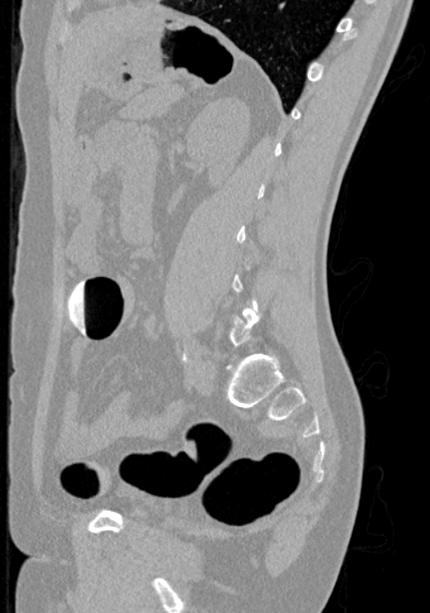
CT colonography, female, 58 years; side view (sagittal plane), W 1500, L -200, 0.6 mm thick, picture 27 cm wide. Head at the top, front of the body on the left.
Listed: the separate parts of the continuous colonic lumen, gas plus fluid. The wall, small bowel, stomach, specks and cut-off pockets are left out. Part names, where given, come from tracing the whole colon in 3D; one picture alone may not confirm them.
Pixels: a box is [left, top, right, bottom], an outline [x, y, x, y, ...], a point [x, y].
The fluid lies against the front wall of the bowel, so the patient is prone.
The plane lies 3 cm left of the midline. Colon lumen: 4 pieces.
1. Sigmoid colon: [61, 464, 98, 497]; 1.8 cm wide; filled with gas.
2. Transverse colon: [68, 277, 122, 338]; 3.4 cm wide; 30% of it is fluid, contrast-tagged, about 560 HU, up to 14 mm deep, fluid at [68, 281, 89, 330].
3. Sigmoid colon: outline [202, 423, 218, 427, 228, 437, 230, 446, 221, 462, 202, 476, 193, 491, 181, 496, 159, 496, 122, 477, 120, 465, 129, 455, 166, 452, 175, 458, 179, 452, 184, 452, 197, 463, 196, 441, 187, 435]; 2.6 cm wide; gas-filled, no fluid.
4. Rectum near the sigmoid colon: [203, 452, 299, 525]; 3.7 cm wide; filled with gas.